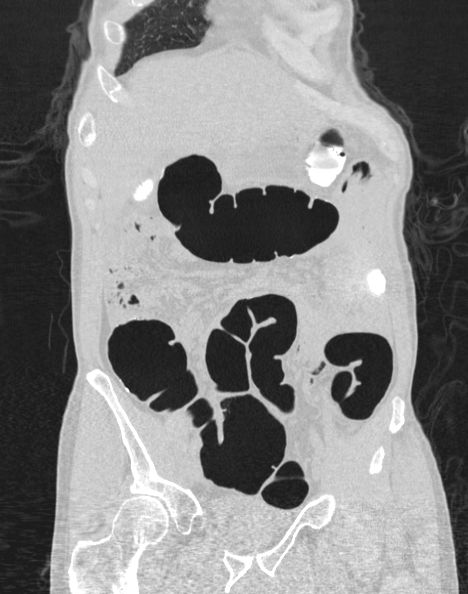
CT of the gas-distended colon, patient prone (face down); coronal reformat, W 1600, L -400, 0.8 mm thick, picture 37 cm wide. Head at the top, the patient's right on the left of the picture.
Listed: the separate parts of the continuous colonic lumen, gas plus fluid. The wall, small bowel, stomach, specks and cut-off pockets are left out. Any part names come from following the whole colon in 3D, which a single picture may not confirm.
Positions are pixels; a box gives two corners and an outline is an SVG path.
The open lumen of the colon shows in 10 places.
1. Ascending colon near the cecum, on the patient's right: x1=109 y1=321 x2=196 y2=411; 4.7 cm wide; no fluid.
2. Right colic (hepatic) flexure running into the ascending colon, on the patient's right: outline M148 178L152 180L151 191L145 198L137 200L134 197L136 189L144 180Z; 1.1 cm wide; fluid-filled, almost no gas, tagged bright, near 670 HU.
3. Transverse colon running into the right colic (hepatic) flexure, across the midline: outline M194 155L210 161L220 177V191L208 200L210 214L221 196H231L235 209L236 195L244 189L260 188L265 196L267 186H284L306 195L308 209L315 200L332 205L337 212L335 227L325 239L305 251L278 255L274 250V257L269 260L237 262L230 257L216 261L194 254L176 235L181 224L168 219L158 202L159 183L166 168Z; 4.7 cm wide; filled with gas.
4. Cecum, near the midline: outline M245 395L260 402L282 426L285 437L281 460L270 466L273 470L253 494L217 484L205 475L201 432L209 421L195 425V417L188 409L198 399L206 401L220 446L227 411L221 402Z; 4.7 cm wide; gas-filled, no fluid.
5. Sigmoid colon, near the midline: x1=206 y1=329 x2=248 y2=391; 3.1 cm wide; gas-filled, no fluid.
6. Sigmoid colon, near the midline: outline M266 295L287 299L295 311L293 340L284 352L272 356L280 360L283 373L278 384L292 389V407L288 411L263 395L252 378L249 345L259 329L277 322L275 317L270 315L257 322L247 305L251 326L246 341L221 324L239 300Z; 2.3 cm wide; gas only.
7. Sigmoid colon, on the patient's left: x1=262 y1=462 x2=307 y2=508; 2.4 cm wide; filled with gas.
8. Transverse colon, on the patient's left: x1=305 y1=134 x2=344 y2=185; 2.7 cm wide; 85% of it is fluid, tagged bright, near 620 HU, fluid at x1=307 y1=145 x2=344 y2=185.
9. Sigmoid colon near the descending colon, on the patient's left: x1=325 y1=333 x2=391 y2=418; 2.5 cm wide; filled with gas.
10. Descending colon, on the patient's left: x1=367 y1=269 x2=385 y2=294; 1.4 cm wide; fluid-filled, almost no gas, tagged (2030 HU).